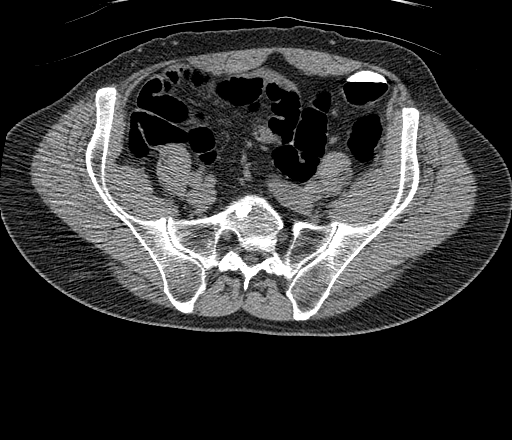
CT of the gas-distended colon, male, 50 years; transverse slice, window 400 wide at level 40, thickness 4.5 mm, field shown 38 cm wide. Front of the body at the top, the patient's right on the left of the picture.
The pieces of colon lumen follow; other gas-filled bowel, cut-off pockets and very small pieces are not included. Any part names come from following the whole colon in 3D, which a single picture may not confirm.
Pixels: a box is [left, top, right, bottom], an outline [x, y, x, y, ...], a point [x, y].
Position: prone (face down), as the fluid layers on the front side.
Level: about 6 cm below the top of the iliac crests. 3 separate pieces of colon lumen.
1. Sigmoid colon, on the patient's right: [192, 128, 212, 150]; 1.4 cm wide; gas only.
2. Sigmoid colon, on the patient's left: [345, 71, 385, 102]; 2.1 cm wide; about 35% fluid, contrast-tagged, about 1640 HU, up to 10 mm deep, fluid at [348, 71, 385, 83].
3. Junction of the sigmoid and descending colon, on the patient's left: [349, 118, 378, 157]; 1.7 cm wide; gas only.